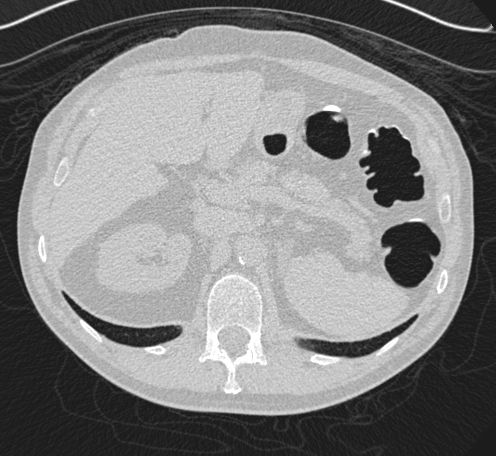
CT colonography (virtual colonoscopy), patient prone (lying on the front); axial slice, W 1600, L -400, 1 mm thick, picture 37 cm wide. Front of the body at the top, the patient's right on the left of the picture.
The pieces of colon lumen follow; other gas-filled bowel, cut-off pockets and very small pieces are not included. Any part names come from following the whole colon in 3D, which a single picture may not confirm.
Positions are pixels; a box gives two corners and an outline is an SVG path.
Height: about 11 cm above the iliac crests. 3 separate pieces of colon lumen.
1. Transverse colon, on the patient's left: x1=306 y1=105 x2=349 y2=158; 2.6 cm wide; fluid fills about 5%, tagged (980 HU), up to 6 mm deep, fluid at x1=322 y1=105 x2=339 y2=112.
2. Transverse colon near the left colic (splenic) flexure, on the patient's left: outline M382 127L395 128L408 141L410 154L419 166L412 174L422 177L421 197L409 200L396 198L389 206H385L374 198L378 189L368 188L367 182L376 172L366 173L370 166H361L360 161L372 152L369 149V134L372 130L373 136L377 138Z; 3.0 cm wide; gas, with bright residue at its wall.
3. Descending colon near the left colic (splenic) flexure, on the patient's left: x1=382 y1=218 x2=439 y2=286; 3.2 cm wide; a little fluid, tagged bright, near 420 HU, up to 4 mm deep, fluid at x1=408 y1=218 x2=421 y2=222.